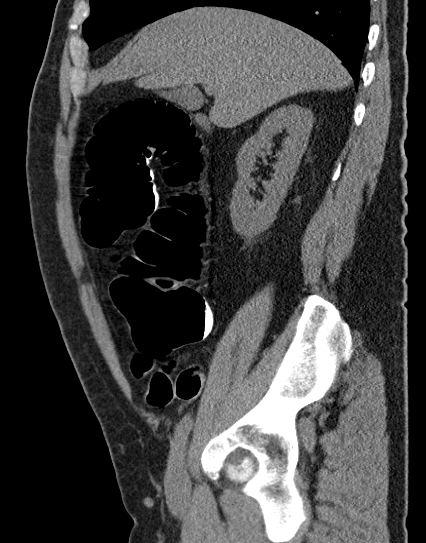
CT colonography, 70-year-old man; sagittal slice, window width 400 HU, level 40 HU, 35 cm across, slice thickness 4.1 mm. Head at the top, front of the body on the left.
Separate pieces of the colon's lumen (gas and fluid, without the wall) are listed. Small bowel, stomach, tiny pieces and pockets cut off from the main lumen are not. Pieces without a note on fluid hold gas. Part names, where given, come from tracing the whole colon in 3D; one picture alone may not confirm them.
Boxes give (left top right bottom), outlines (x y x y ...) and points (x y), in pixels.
Position: supine (face up), as the fluid layers on the back side.
The plane lies 7 cm right of the midline. The open lumen of the colon shows in 3 places.
| Part | Place | Width | Content |
| --- | --- | --- | --- |
| transverse colon running into the right colic (hepatic) flexure | outline (143 99 187 117 197 145 195 168 185 180 170 181 167 172 181 160 166 163 169 149 156 154 158 147 147 143 149 156 141 150 144 162 134 164 147 168 150 179 142 182 155 186 156 208 112 242 96 246 85 238 81 212 85 199 103 200 90 190 97 185 89 183 89 174 100 170 89 161 87 145 100 137 96 126 113 110) | 3.9 cm | under 5% fluid, tagged (400 HU), up to 6 mm deep, fluid at (151 186 157 209) |
| cecum | outline (121 279 138 280 163 293 183 288 196 292 208 303 212 314 208 333 176 346 167 344 168 351 160 355 140 349 131 322 111 294 111 285) | 4.5 cm | 5% of it is fluid, contrast-tagged, about 420 HU, up to 8 mm deep, fluid at (203 302 212 335) |
| stretch from the ascending colon to the cecum | outline (189 197 197 202 201 218 201 237 196 244 192 272 177 277 165 272 137 274 122 271 125 262 130 259 163 271 157 263 143 259 136 245 147 232 174 244 176 242 171 237 153 227 153 216 162 210 172 210 188 217 189 211 171 201) | 2.8 cm | gas |